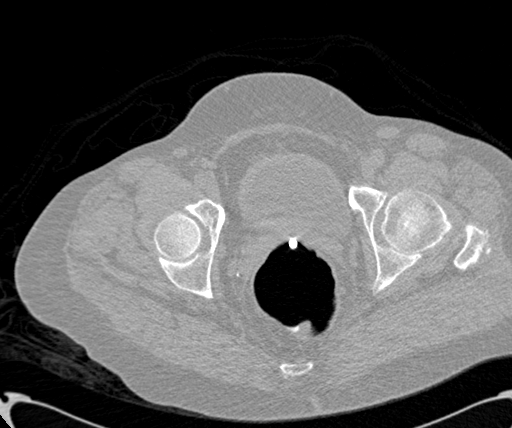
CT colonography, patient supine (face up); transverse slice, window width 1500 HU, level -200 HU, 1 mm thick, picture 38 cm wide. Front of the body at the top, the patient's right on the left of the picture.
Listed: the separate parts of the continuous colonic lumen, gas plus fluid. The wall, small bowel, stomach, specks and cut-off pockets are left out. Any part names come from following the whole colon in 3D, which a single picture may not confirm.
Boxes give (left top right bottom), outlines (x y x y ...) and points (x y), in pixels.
The slice lies about 14 cm below the iliac crests. Colon lumen: one piece.
1. Rectum: (254 242 333 331); 5.3 cm wide; gas, with bright residue at its wall.